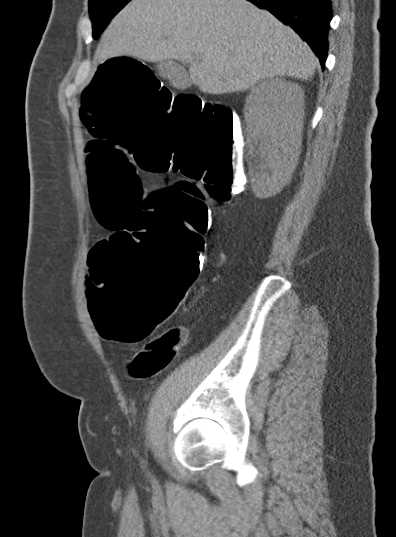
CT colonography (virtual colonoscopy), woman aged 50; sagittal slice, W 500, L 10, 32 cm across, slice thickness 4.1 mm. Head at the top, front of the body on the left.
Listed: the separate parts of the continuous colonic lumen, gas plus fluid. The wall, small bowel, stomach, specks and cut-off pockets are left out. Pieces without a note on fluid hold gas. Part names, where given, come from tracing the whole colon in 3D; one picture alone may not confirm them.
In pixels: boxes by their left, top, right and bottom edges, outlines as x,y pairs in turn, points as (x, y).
The fluid lies against the posterior wall of the bowel, so the patient is supine.
The plane lies 7 cm right of the midline. Colon lumen: 5 pieces.
1. Transverse colon running into the hepatic flexure: outline (115,58,133,59,153,74,159,82,156,91,160,93,164,88,170,93,167,114,173,111,178,96,194,96,200,100,200,113,210,104,213,116,216,105,236,115,246,178,241,191,217,198,207,186,230,188,231,184,205,180,209,168,203,169,199,178,187,175,180,167,175,171,173,149,165,171,144,169,125,144,90,131,97,128,86,124,96,116,86,108,80,114,83,93,98,67); 5.6 cm wide; 5% of it is fluid, tagged bright, near 540 HU, up to 16 mm deep, fluid at (l=228, t=112, r=246, b=193).
2. Transverse colon: (l=86, t=141, r=109, b=150); 0.7 cm wide.
3. Transverse colon: (l=87, t=149, r=140, b=228); 4.1 cm wide.
4. Ascending colon near the cecum: outline (168,189,202,203,210,211,210,221,203,232,185,218,179,218,186,229,203,241,200,248,193,249,202,256,202,267,170,313,142,338,132,341,105,337,89,309,87,282,99,290,105,286,90,274,90,250,121,232,139,244,141,239,133,233,144,234,148,229,129,228,142,212,156,210,152,206,145,208,147,200); 6.4 cm wide; under 5% fluid, contrast-tagged, about 410 HU, up to 3 mm deep, fluid at (l=207, t=211, r=210, b=224).
5. Ascending colon: (l=180, t=184, r=200, b=195); 0.6 cm wide.